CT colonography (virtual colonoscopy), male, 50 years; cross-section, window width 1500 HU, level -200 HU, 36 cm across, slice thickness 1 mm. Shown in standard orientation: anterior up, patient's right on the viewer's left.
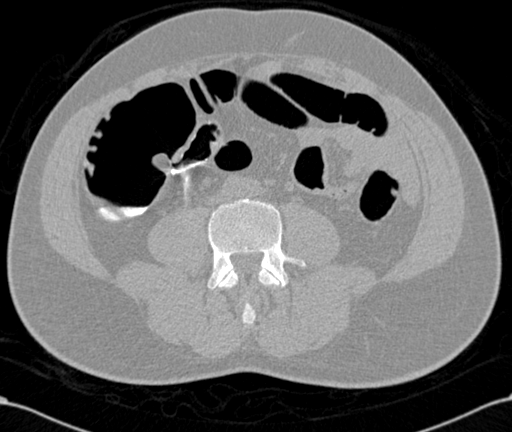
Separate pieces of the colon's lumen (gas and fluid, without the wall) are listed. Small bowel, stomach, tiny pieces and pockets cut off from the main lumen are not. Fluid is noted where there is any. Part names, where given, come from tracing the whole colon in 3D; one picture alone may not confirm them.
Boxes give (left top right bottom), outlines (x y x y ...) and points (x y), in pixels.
The fluid lies against the back wall of the bowel, so the patient is supine (lying on the back).
The slice lies about 1 cm above the iliac crests. The open lumen of the colon shows in 2 places.
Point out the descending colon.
On the patient's left, (360 171 397 219), 2.1 cm wide.
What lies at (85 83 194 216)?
Cecum near the ascending colon, 4.5 cm wide, under 5% fluid, contrast-tagged, about 660 HU, up to 8 mm deep, fluid at (115 205 146 216).
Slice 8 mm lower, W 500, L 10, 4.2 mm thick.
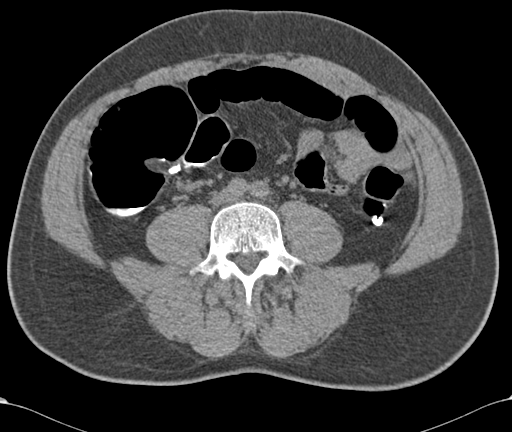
Colon lumen: 3 pieces.
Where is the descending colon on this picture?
On the patient's left, (367 168 401 197), 1.8 cm wide; on the patient's left, (367 200 380 213), 0.8 cm wide.
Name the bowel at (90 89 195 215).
Cecum near the ascending colon, 4.6 cm wide, a little fluid, tagged (410 HU), up to 8 mm deep, fluid at (107 205 143 215).
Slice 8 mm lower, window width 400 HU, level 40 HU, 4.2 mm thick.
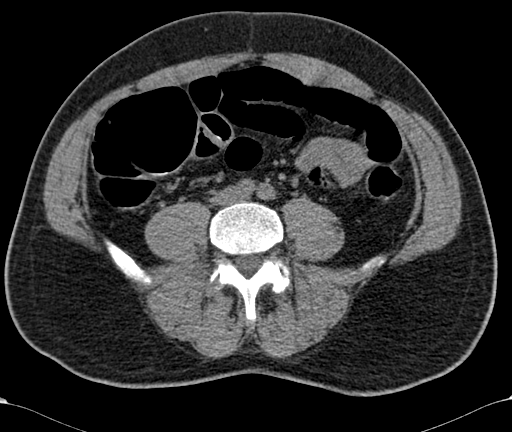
Colon lumen: 3 pieces.
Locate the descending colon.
On the patient's left, (371 168 393 190), 1.4 cm wide.
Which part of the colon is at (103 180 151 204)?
Upper cecum or lowest ascending colon, 1.6 cm wide.
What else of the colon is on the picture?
Cecum, on the patient's right, (93 88 195 174), 5.1 cm wide.